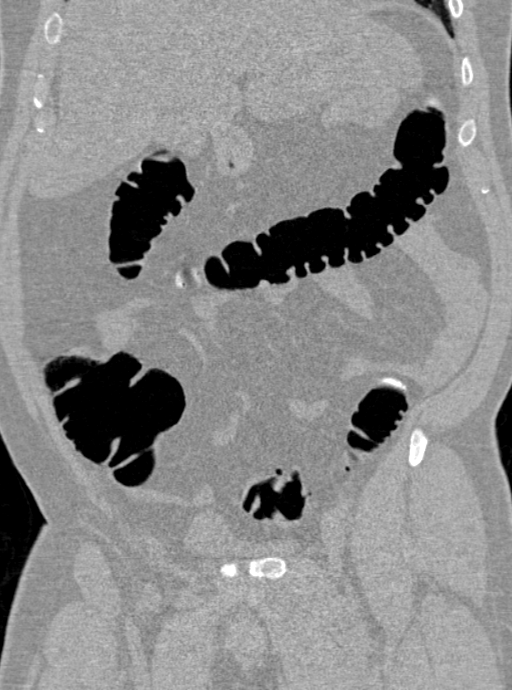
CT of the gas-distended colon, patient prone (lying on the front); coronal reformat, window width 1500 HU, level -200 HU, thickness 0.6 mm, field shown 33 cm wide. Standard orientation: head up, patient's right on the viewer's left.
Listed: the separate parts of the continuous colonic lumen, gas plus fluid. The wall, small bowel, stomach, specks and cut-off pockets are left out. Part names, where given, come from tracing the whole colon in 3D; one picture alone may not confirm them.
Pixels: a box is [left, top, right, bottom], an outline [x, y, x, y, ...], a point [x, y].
6 separate pieces of colon lumen.
Cecum, on the patient's right, at outline [121, 352, 140, 364, 129, 378, 128, 387, 150, 371, 161, 371, 178, 383, 184, 401, 176, 423, 158, 431, 143, 449, 151, 451, 152, 467, 144, 480, 133, 485, 120, 482, 114, 471, 137, 459, 141, 452, 135, 451, 111, 467, 121, 441, 118, 435, 110, 441, 109, 453, 100, 462, 84, 455, 64, 428, 70, 417, 66, 414, 60, 420, 54, 404, 55, 397, 77, 386, 82, 378, 67, 380, 53, 390, 44, 371, 58, 359, 62, 362, 72, 357, 99, 366]: 4.1 cm wide, a trace of fluid. Transverse colon near the hepatic flexure, on the patient's right, at outline [175, 160, 182, 163, 185, 179, 193, 190, 190, 199, 186, 200, 182, 194, 174, 197, 179, 202, 178, 213, 174, 215, 168, 210, 162, 216, 165, 223, 159, 224, 159, 232, 148, 241, 149, 247, 142, 257, 114, 262, 110, 258, 110, 236, 114, 202, 120, 200, 117, 190, 123, 182, 139, 188, 128, 176, 141, 175, 143, 161]: 3.0 cm wide, gas only. Transverse colon, on the patient's right, at [120, 266, 140, 278]: 0.7 cm wide, gas-filled, no fluid. Transverse colon near the splenic flexure, across the midline, at outline [429, 108, 440, 113, 444, 136, 442, 159, 431, 165, 445, 167, 447, 181, 440, 193, 428, 190, 428, 203, 416, 197, 424, 211, 415, 220, 406, 215, 402, 233, 386, 225, 390, 243, 376, 242, 379, 250, 369, 257, 361, 249, 358, 262, 349, 259, 348, 247, 339, 265, 322, 254, 318, 272, 305, 260, 304, 276, 292, 264, 284, 271, 285, 282, 260, 278, 252, 287, 227, 288, 209, 281, 209, 259, 218, 259, 229, 274, 222, 253, 227, 246, 250, 243, 260, 256, 258, 235, 270, 236, 279, 222, 323, 209, 340, 210, 350, 220, 347, 207, 356, 195, 375, 197, 380, 177, 389, 168, 402, 169, 394, 154, 401, 123, 414, 111, 431, 113]: 3.0 cm wide, gas only. Sigmoid colon, near the midline, at outline [294, 475, 299, 481, 299, 493, 303, 498, 303, 506, 299, 516, 288, 518, 275, 506, 273, 508, 274, 511, 270, 513, 270, 517, 255, 517, 254, 513, 261, 507, 260, 494, 257, 492, 253, 496, 248, 511, 245, 509, 245, 501, 253, 486, 262, 485, 270, 480, 271, 489, 275, 493, 280, 494, 286, 484, 294, 480]: 1.6 cm wide, gas-filled, no fluid. Sigmoid-descending junction, on the patient's left, at outline [385, 378, 393, 378, 402, 383, 403, 389, 397, 392, 404, 397, 406, 409, 397, 411, 400, 419, 393, 421, 395, 428, 390, 429, 389, 434, 382, 437, 382, 441, 376, 441, 376, 445, 367, 450, 352, 446, 348, 440, 351, 431, 361, 439, 374, 441, 365, 431, 353, 424, 352, 417, 359, 411, 359, 405, 368, 393, 385, 387, 380, 385]: 2.4 cm wide, fluid fills about 10%, contrast-tagged, about 450 HU, fluid at [380, 378, 403, 391].